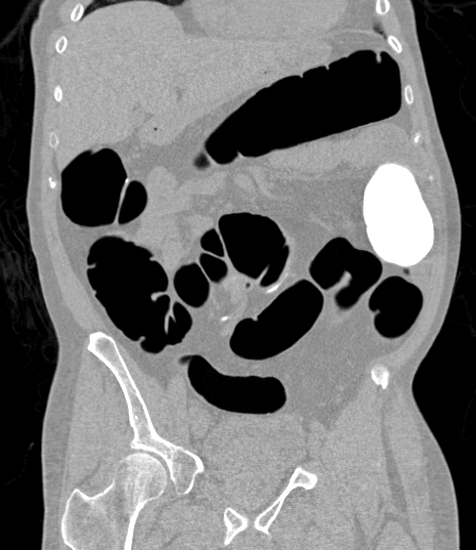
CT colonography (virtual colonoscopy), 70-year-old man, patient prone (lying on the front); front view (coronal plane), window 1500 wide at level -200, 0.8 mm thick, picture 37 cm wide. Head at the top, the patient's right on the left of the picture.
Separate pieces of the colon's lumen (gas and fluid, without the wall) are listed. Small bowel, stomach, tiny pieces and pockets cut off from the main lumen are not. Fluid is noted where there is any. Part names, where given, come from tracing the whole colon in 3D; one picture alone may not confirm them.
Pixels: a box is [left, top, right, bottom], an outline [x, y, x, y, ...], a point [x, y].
The open lumen of the colon shows in 13 places.
1. Colonic loop, on the patient's right: [61, 149, 126, 225]; 4.6 cm wide.
2. Colonic loop, on the patient's right: outline [106, 237, 145, 249, 151, 255, 148, 259, 160, 265, 166, 287, 153, 291, 149, 297, 153, 302, 164, 295, 169, 299, 163, 316, 165, 334, 170, 318, 176, 322, 174, 305, 178, 303, 187, 311, 190, 326, 180, 341, 149, 351, 141, 343, 144, 335, 132, 339, 113, 322, 88, 277, 88, 269, 96, 266, 95, 262, 88, 263, 90, 249]; 4.8 cm wide.
3. Colonic loop, on the patient's right: [119, 181, 146, 222]; 1.7 cm wide.
4. Colonic loop, on the patient's right: [174, 264, 208, 306]; 2.5 cm wide.
5. Colonic loop, across the midline: outline [193, 355, 202, 357, 223, 376, 272, 377, 278, 380, 285, 398, 282, 405, 271, 412, 253, 413, 231, 411, 212, 404, 191, 383, 188, 373, 191, 358, 183, 359]; 2.8 cm wide.
6. Colonic loop, near the midline: outline [202, 254, 206, 254, 217, 258, 225, 264, 225, 273, 217, 281, 212, 280, 208, 276, 208, 274, 201, 264, 200, 259]; 1.5 cm wide.
7. Colonic loop, near the midline: outline [212, 229, 214, 229, 221, 244, 223, 253, 222, 255, 216, 254, 203, 248, 201, 244, 202, 237, 207, 231]; 1.4 cm wide.
8. Colonic loop, on the patient's left: outline [364, 50, 375, 54, 377, 64, 385, 52, 397, 66, 400, 103, 394, 114, 257, 156, 243, 155, 237, 150, 228, 162, 217, 162, 207, 151, 210, 136, 260, 90, 287, 77, 302, 78, 312, 69, 328, 70, 332, 62]; 5.3 cm wide.
9. Colonic loop, near the midline: [219, 213, 287, 285]; 4.2 cm wide; gas, with bright residue at its wall.
10. Colonic loop, on the patient's left: outline [304, 280, 322, 297, 320, 310, 311, 326, 291, 345, 270, 356, 249, 358, 236, 353, 230, 344, 236, 326, 245, 319, 256, 322, 258, 315, 280, 294]; 3.5 cm wide.
11. Colonic loop, on the patient's left: outline [337, 238, 344, 239, 354, 249, 370, 253, 381, 266, 376, 281, 347, 306, 339, 304, 336, 297, 350, 285, 352, 276, 348, 270, 344, 269, 339, 279, 326, 288, 312, 277, 310, 270, 320, 251]; 2.5 cm wide.
12. Colonic loop, on the patient's left: [364, 163, 432, 266]; 4.8 cm wide; fluid-filled, almost no gas, tagged (990 HU).
13. Colonic loop, on the patient's left: [369, 277, 421, 336]; 3.2 cm wide.